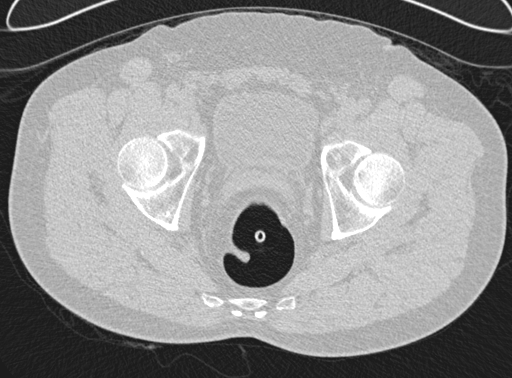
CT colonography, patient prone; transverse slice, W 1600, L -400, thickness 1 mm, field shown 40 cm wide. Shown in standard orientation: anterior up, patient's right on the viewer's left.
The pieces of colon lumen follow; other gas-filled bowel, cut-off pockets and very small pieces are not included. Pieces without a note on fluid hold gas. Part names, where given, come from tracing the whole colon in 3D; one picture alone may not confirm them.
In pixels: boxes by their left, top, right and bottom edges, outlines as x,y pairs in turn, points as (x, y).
The slice lies about 13 cm below the iliac crests. The open lumen of the colon shows in one place.
| Part | Side | Place | Width |
| --- | --- | --- | --- |
| rectum | near the midline | (l=224, t=205, r=293, b=286) | 3.5 cm |
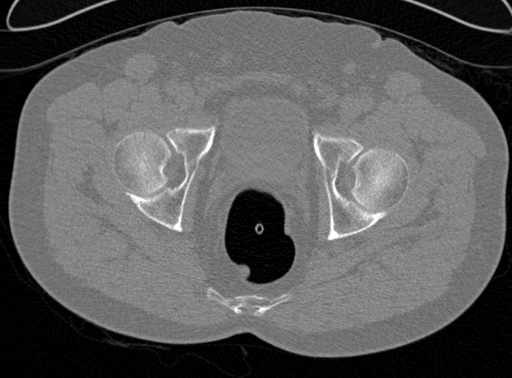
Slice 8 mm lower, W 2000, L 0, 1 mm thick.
The open lumen of the colon shows in one place.
| Part | Side | Place | Width |
| --- | --- | --- | --- |
| rectum | near the midline | (l=225, t=190, r=294, b=282) | 4.5 cm |
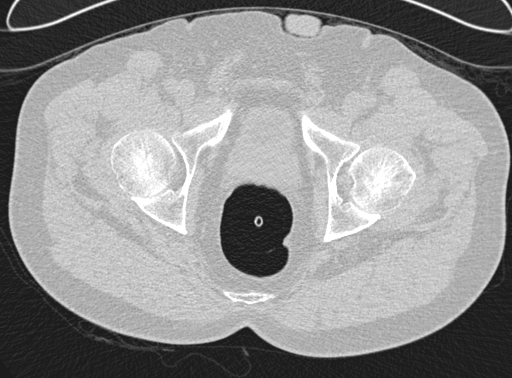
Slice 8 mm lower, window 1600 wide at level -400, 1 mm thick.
Colon lumen: one piece.
| Part | Side | Place | Width |
| --- | --- | --- | --- |
| rectum | near the midline | (l=221, t=185, r=291, b=276) | 5.2 cm |